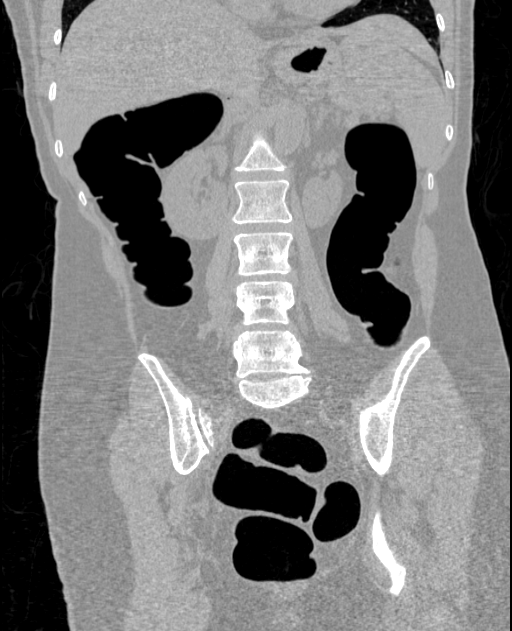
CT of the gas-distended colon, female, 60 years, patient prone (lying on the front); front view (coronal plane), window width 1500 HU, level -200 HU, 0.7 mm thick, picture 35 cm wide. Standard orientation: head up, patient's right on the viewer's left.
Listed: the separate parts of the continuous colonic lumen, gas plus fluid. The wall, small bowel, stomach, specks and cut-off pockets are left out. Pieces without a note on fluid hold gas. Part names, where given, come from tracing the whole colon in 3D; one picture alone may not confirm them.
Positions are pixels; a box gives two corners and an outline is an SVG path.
Colon lumen: 6 pieces.
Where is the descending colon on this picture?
On the patient's left, outline M365 124L401 129L415 169L410 205L386 233L388 240L380 264L360 269L362 274H382L408 297L407 319L396 340L388 345L377 343L371 335L368 328L373 322L362 321L358 314L342 306L327 267V252L337 220L355 195H365L357 188L358 171L350 165L345 152L347 134Z, 4.0 cm wide.
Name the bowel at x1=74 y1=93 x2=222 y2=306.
Right colic (hepatic) flexure running into the ascending colon, 3.8 cm wide.
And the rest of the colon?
Sigmoid colon, across the midline, outline M229 454L237 455L255 468L282 471L313 489L314 502L308 518L303 520L301 515L289 517L263 509L238 508L221 501L214 494L213 485L220 465Z, 3.1 cm wide.
Sigmoid colon near the rectum, near the midline, outline M250 419L263 421L270 428L269 437L279 433L310 437L323 450V467L309 471L299 463L282 466L261 456L260 442L244 448L235 446L232 439L234 429Z, 2.2 cm wide.
Rectum, near the midline, x1=233 y1=517 x2=315 y2=580, 4.2 cm wide.
Sigmoid colon, on the patient's left, x1=313 y1=482 x2=359 y2=540, 2.4 cm wide.